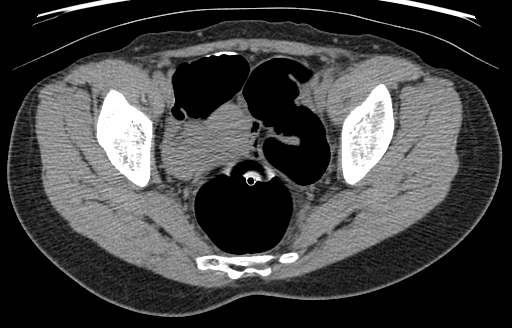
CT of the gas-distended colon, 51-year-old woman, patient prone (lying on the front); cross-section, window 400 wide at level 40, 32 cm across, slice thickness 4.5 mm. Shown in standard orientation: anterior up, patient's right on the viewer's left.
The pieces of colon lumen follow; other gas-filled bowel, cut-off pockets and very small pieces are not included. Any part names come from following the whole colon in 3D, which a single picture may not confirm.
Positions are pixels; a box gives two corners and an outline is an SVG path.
Height: about 9 cm below the top of the iliac crests. 3 separate pieces of colon lumen.
Cecum, on the patient's right, at x1=174 y1=51 x2=247 y2=117: 3.0 cm wide, fluid fills about 5%, tagged bright, near 360 HU, up to 5 mm deep, fluid at x1=210 y1=51 x2=236 y2=58. Rectum, near the midline, at x1=196 y1=178 x2=285 y2=252: 4.2 cm wide, filled with gas. Sigmoid colon, near the midline, at outline M276 59L291 61L302 70L299 75L291 69L285 73L297 92L290 103L296 110H307L323 130L328 160L321 174L311 182L296 180L265 151L268 140L297 148L303 145L302 137L284 124L279 131L277 125H268L263 118L256 117L244 94L254 71Z: 2.8 cm wide, filled with gas.
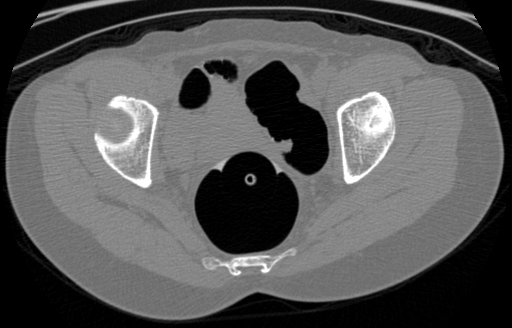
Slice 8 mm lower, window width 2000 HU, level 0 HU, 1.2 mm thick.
The open lumen of the colon shows in 4 places.
Cecum, on the patient's right, at x1=180 y1=69 x2=209 y2=107: 1.7 cm wide, filled with gas. Rectum, near the midline, at x1=195 y1=152 x2=297 y2=253: 5.5 cm wide, gas-filled; some tagged residue lies along the wall. Cecum, on the patient's right, at x1=204 y1=61 x2=236 y2=78: 0.8 cm wide, gas-filled, no fluid. Sigmoid colon, near the midline, at outline M275 61L296 79L298 102L317 111L325 125L327 156L312 173H304L286 160L285 154L293 147L292 139L276 140L246 102L247 80Z: 3.1 cm wide, gas-filled, no fluid.
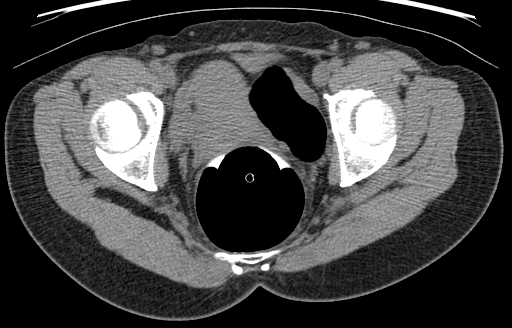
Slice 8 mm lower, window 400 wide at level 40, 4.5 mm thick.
2 separate pieces of colon lumen.
Rectum, near the midline, at x1=197 y1=148 x2=302 y2=250: 5.6 cm wide, gas, with bright residue at its wall. Sigmoid colon, near the midline, at outline M273 69L281 73L296 95L313 107L322 119L323 143L314 155L296 153L287 139L278 137L264 122L252 102L254 89Z: 2.6 cm wide, gas-filled, no fluid.